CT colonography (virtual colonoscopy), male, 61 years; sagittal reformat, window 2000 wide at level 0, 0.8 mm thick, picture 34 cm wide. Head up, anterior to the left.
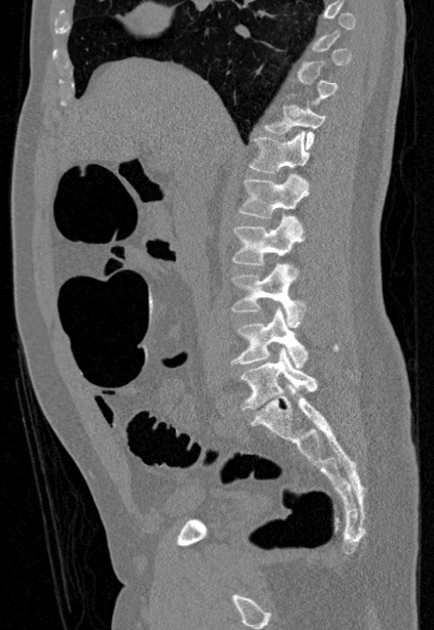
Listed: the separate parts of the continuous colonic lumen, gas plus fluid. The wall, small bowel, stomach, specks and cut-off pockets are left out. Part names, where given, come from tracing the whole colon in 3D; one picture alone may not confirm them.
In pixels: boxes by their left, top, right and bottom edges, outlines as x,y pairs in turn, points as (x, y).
The fluid lies against the back wall of the bowel, so the patient is supine (face up).
The plane lies 2 cm right of the midline. The open lumen of the colon shows in 7 places.
1. Transverse colon running into the hepatic flexure: (l=54, t=165, r=136, b=243); 5.1 cm wide; filled with gas.
2. Cecum: (l=58, t=270, r=152, b=386); 6.1 cm wide; under 5% fluid, contrast-tagged, about 400 HU, up to 4 mm deep, fluid at (l=148, t=291, r=152, b=323) and (l=143, t=348, r=147, b=358).
3. Sigmoid colon: outline (141,412,148,413,149,419,155,418,150,427,153,431,160,423,164,423,167,430,171,427,174,429,176,438,186,434,189,439,185,450,189,452,194,444,200,449,196,459,187,466,172,466,165,461,160,464,144,462,130,449,127,431,129,423); 2.6 cm wide; no fluid.
4. Colonic loop: (l=163, t=352, r=186, b=367); 0.7 cm wide; gas-filled, no fluid.
5. Rectosigmoid region: (l=205, t=452, r=216, b=462); 0.6 cm wide; gas only.
6. Rectosigmoid region: outline (237,454,240,456,254,455,259,459,268,460,277,466,280,471,275,477,257,478,253,468,245,477,236,476,232,480,223,481,221,473,225,465); 1.6 cm wide; no fluid.
7. Rectum: outline (311,492,323,493,331,504,336,504,338,526,335,535,313,547,275,545,266,548,250,540,255,531,270,521,284,521,293,513,293,509,284,504,285,493,298,498); 3.6 cm wide; almost all gas.